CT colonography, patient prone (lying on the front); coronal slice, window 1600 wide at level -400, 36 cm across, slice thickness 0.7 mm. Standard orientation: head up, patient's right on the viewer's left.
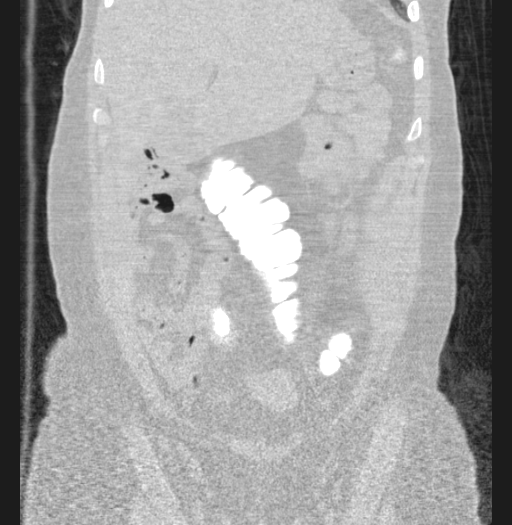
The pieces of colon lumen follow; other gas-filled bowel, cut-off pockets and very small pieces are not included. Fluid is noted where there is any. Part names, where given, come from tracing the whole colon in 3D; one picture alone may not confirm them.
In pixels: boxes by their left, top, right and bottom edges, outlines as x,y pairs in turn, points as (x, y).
Colon lumen: 3 pieces.
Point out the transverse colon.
Across the midline, outline (217,159,232,162,232,170,240,169,247,175,252,181,250,189,266,187,270,194,261,203,271,199,283,203,288,217,280,223,281,229,291,229,299,237,300,252,293,262,296,270,278,280,295,285,286,297,287,301,297,301,291,341,276,325,272,311,279,303,271,300,268,282,241,252,239,240,209,210,202,196,202,182), 3.3 cm wide, fluid-filled, almost no gas, tagged (980 HU); on the patient's left, outline (340,334,346,335,348,337,350,342,349,349,343,357,339,357,337,359,338,367,335,370,331,373,324,373,321,369,321,355,324,351,328,349,329,343,332,338), 1.4 cm wide, filled with fluid, tagged bright, near 920 HU.
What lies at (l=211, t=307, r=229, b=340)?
Sigmoid colon, 1.2 cm wide, fluid-filled, almost no gas, tagged bright, near 1180 HU.